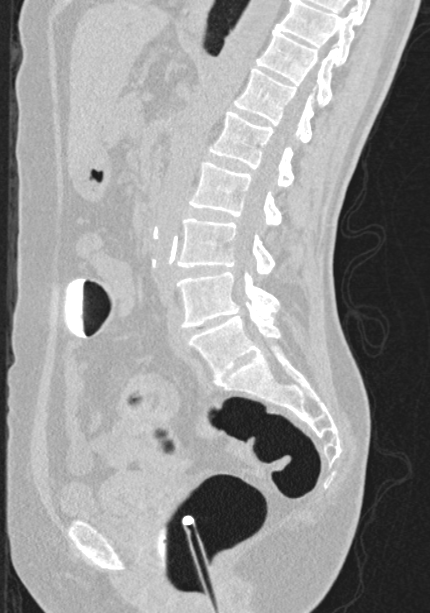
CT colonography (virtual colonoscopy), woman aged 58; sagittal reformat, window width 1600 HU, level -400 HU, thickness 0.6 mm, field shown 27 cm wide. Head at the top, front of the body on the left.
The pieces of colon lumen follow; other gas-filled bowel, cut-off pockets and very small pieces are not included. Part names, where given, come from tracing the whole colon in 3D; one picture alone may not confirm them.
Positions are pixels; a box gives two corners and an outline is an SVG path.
Position: prone (face down), as the fluid layers on the anterior side.
The plane lies in the midline. The open lumen of the colon shows in 3 places.
1. Transverse colon: x1=66 y1=279 x2=109 y2=335; 2.6 cm wide; about 55% fluid, tagged bright, near 1000 HU, up to 15 mm deep, fluid at x1=66 y1=279 x2=88 y2=335.
2. Rectum: outline M215 475L234 476L256 489L264 499L265 515L251 535L211 556L196 519L188 513L183 515L180 524L199 581V591H184L172 582L168 565L160 564L159 532L162 527H169L194 490Z; 4.1 cm wide; fluid fills about 5%, tagged (350 HU), up to 7 mm deep, fluid at x1=158 y1=527 x2=168 y2=564.
3. Sigmoid colon near the rectum: outline M234 397L262 404L267 415L285 418L312 442L319 459V472L309 491L289 497L275 483L272 474L291 462L290 454L265 462L254 450V435L239 439L212 424V411L221 410L227 399Z; 2.5 cm wide; gas-filled, no fluid.